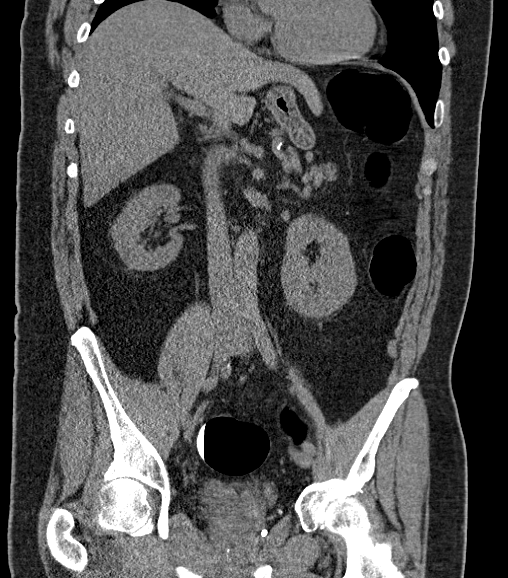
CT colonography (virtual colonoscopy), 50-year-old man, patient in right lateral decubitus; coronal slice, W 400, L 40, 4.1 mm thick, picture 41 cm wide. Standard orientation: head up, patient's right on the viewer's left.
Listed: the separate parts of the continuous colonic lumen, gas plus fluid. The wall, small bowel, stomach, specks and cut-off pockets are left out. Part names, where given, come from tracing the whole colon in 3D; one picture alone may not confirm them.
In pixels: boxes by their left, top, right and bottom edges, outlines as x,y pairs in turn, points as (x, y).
Colon lumen: 6 pieces.
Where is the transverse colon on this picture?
On the patient's left, (l=368, t=156, r=385, b=179), 1.2 cm wide, gas-filled, no fluid.
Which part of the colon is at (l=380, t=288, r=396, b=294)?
Descending colon, 0.5 cm wide, gas only.
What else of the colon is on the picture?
Sigmoid colon, on the patient's right, (l=198, t=426, r=204, b=457), 0.5 cm wide, mostly fluid.
Sigmoid colon near the rectum, near the midline, (l=205, t=418, r=268, b=473), 4.2 cm wide, gas only.
Left colic (splenic) flexure, on the patient's left, (l=329, t=70, r=409, b=140), 3.5 cm wide, gas only.
Descending colon, on the patient's left, (l=371, t=237, r=414, b=285), 3.4 cm wide, gas only.